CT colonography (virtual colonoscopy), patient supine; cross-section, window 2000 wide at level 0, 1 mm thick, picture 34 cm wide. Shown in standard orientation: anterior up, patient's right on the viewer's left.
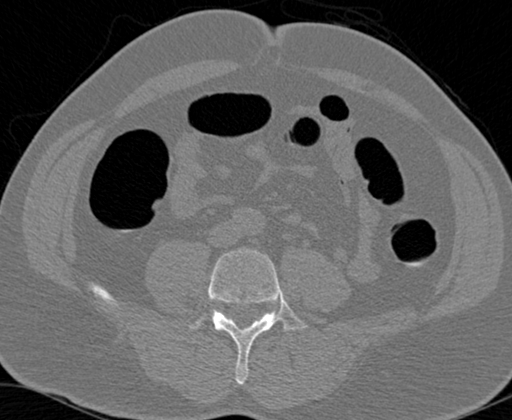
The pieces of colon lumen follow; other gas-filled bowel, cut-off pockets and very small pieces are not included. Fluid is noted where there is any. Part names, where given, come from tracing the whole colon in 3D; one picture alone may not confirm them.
Pixels: a box is [left, top, right, bottom], an outline [x, y, x, y, ...], a point [x, y].
The slice lies at the top of the iliac crests. Colon lumen: 5 pieces.
| Part | Side | Place | Width | Content |
| --- | --- | --- | --- | --- |
| ascending colon | on the patient's right | [90, 130, 168, 232] | 4.4 cm | a trace of fluid |
| transverse colon | near the midline | [189, 93, 270, 135] | 2.8 cm | gas |
| sigmoid colon | on the patient's left | [291, 118, 318, 144] | 1.7 cm | gas |
| junction of the sigmoid and descending colon | on the patient's left | outline [366, 138, 375, 139, 381, 143, 394, 161, 399, 173, 402, 194, 391, 203, 385, 203, 382, 198, 373, 196, 368, 188, 370, 180, 364, 176, 356, 157, 357, 144] | 2.1 cm | gas |
| junction of the sigmoid and descending colon | on the patient's left | [392, 220, 435, 260] | 2.4 cm | gas |
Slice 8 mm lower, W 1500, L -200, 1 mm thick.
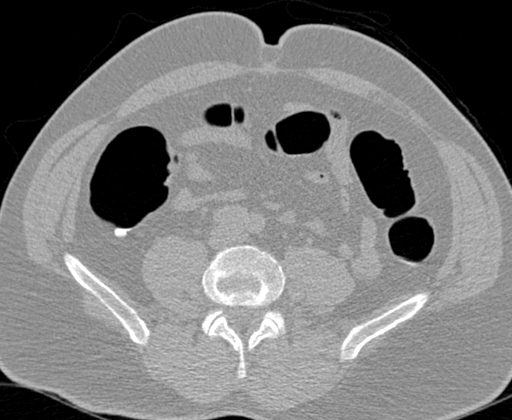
The open lumen of the colon shows in 6 places.
| Part | Side | Place | Width | Content |
| --- | --- | --- | --- | --- |
| ascending colon | on the patient's right | [91, 127, 169, 227] | 4.6 cm | gas, with bright residue at its wall |
| transverse colon | near the midline | [206, 105, 230, 125] | 1.3 cm | gas |
| sigmoid colon | near the midline | [266, 131, 275, 149] | 0.5 cm | gas |
| sigmoid colon | on the patient's left | [276, 112, 329, 153] | 2.7 cm | gas |
| junction of the sigmoid and descending colon | on the patient's left | outline [368, 131, 398, 146, 401, 168, 407, 171, 414, 202, 394, 216, 385, 214, 386, 209, 378, 207, 370, 199, 352, 161, 350, 149, 353, 140] | 3.1 cm | gas |
| junction of the sigmoid and descending colon | on the patient's left | [389, 217, 433, 260] | 2.7 cm | gas |
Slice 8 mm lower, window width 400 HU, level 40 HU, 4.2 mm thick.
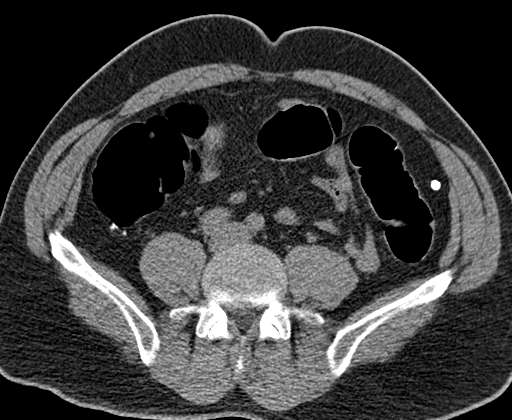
The open lumen of the colon shows in 5 places.
| Part | Side | Place | Width |
| --- | --- | --- | --- |
| ascending colon near the cecum | on the patient's right | outline [160, 118, 176, 131, 187, 149, 186, 156, 180, 159, 182, 178, 174, 188, 167, 189, 160, 173, 155, 179, 155, 193, 161, 196, 159, 204, 124, 224, 118, 223, 100, 206, 94, 192, 99, 159, 112, 139, 133, 125, 143, 125, 145, 138, 157, 143, 160, 137, 151, 122] | 4.0 cm |
| upper cecum or lowest ascending colon | on the patient's right | [169, 107, 202, 135] | 1.6 cm |
| sigmoid colon | on the patient's left | [261, 106, 330, 157] | 3.1 cm |
| sigmoid colon near the descending colon | on the patient's left | outline [365, 127, 377, 129, 394, 143, 389, 153, 399, 155, 398, 165, 426, 208, 427, 219, 400, 215, 386, 218, 379, 214, 373, 197, 362, 182, 367, 174, 363, 171, 376, 162, 356, 164, 350, 153, 354, 134] | 2.8 cm |
| junction of the sigmoid and descending colon | on the patient's left | [387, 224, 430, 260] | 2.1 cm |